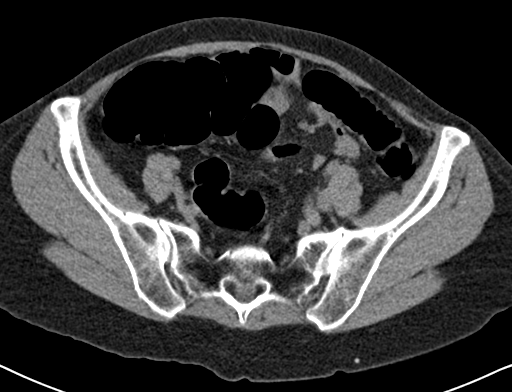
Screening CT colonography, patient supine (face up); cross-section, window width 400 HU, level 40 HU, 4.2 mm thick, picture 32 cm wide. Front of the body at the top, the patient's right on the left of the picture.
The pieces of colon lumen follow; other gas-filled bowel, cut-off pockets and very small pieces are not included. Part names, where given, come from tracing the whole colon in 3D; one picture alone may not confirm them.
Pixels: a box is [left, top, right, bottom], an outline [x, y, x, y, ...], a point [x, y].
Height: about 6 cm below the iliac crests. The open lumen of the colon shows in 6 places.
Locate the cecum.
Stretch from the ascending colon to the cecum, on the patient's right, [105, 56, 267, 142], 4.2 cm wide, gas-filled, no fluid; near the midline, [239, 106, 277, 146], 2.0 cm wide, gas only.
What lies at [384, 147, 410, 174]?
Sigmoid colon, 1.2 cm wide, gas-filled, no fluid.
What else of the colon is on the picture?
Sigmoid colon, near the midline, outline [210, 160, 217, 160, 225, 165, 227, 173, 225, 182, 218, 190, 218, 199, 222, 200, 230, 192, 240, 199, 254, 195, 261, 204, 261, 214, 255, 222, 243, 228, 232, 222, 215, 221, 195, 199, 197, 189, 205, 189, 210, 185, 208, 179, 196, 180, 196, 169], 1.7 cm wide, filled with gas.
Sigmoid colon, on the patient's left, outline [314, 72, 327, 73, 346, 84, 356, 95, 354, 105, 365, 100, 373, 110, 367, 122, 355, 129, 345, 121, 344, 114, 338, 115, 335, 111, 325, 107, 322, 102, 310, 97, 304, 89, 304, 81, 309, 74], 1.9 cm wide, gas only.
Sigmoid colon, on the patient's left, outline [377, 115, 378, 116, 374, 120, 376, 121, 382, 117, 384, 118, 392, 124, 392, 127, 396, 130, 396, 135, 380, 147, 375, 148, 367, 139, 366, 134, 375, 121, 372, 121, 372, 119], 1.5 cm wide, gas only.